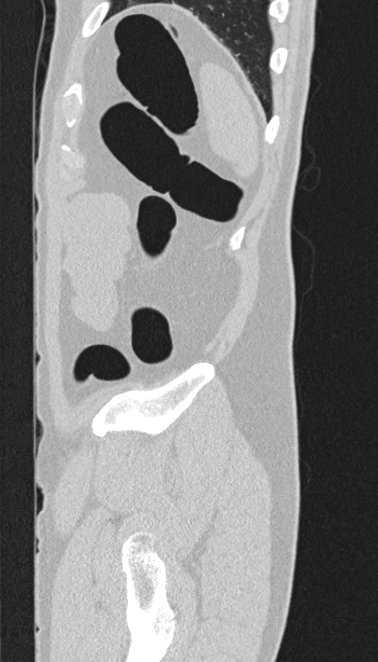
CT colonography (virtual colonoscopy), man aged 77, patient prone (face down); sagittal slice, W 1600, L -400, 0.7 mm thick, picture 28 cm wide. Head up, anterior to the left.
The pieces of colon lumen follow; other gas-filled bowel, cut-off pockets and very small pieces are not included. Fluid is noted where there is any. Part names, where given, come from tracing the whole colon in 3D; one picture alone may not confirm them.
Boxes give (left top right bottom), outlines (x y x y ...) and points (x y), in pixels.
The plane lies 12 cm left of the midline. 5 separate pieces of colon lumen.
Colon at (74 345 129 380): 2.4 cm wide. Colon at outline (122 102 129 102 149 116 174 142 178 153 188 157 188 165 196 162 236 185 241 196 231 218 216 220 182 207 168 190 153 189 114 155 102 136 101 120 110 108): 3.9 cm wide. Colon at outline (140 14 157 20 184 59 196 97 197 117 182 133 171 131 149 112 148 106 119 78 117 61 121 53 115 31 123 18): 4.8 cm wide. Colon at (132 308 171 362): 2.8 cm wide. Colon at (137 196 175 255): 2.7 cm wide.